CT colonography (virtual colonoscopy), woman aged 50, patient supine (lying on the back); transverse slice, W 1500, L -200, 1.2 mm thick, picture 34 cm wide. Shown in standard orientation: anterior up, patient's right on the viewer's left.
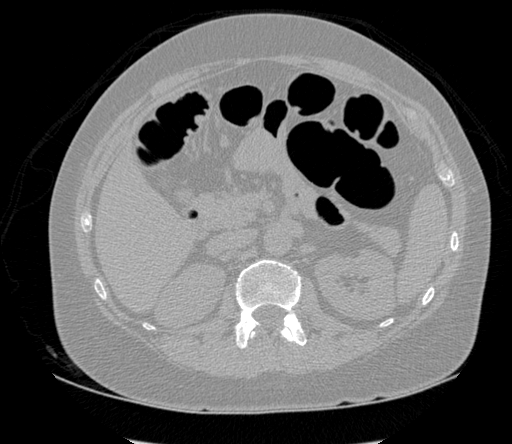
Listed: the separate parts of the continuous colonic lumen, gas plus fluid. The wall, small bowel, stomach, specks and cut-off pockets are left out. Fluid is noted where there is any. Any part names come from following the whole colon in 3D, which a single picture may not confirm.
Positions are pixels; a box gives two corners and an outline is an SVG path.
Level: about 10 cm above the top of the iliac crests. The open lumen of the colon shows in 6 places.
Right colic (hepatic) flexure, on the patient's right, at outline M194 92L201 96L207 105V108L202 109L203 113L193 116V123L197 126L194 129H185L183 143L170 157L158 158L147 163L138 152L139 149L147 153L149 151L139 137L142 127L152 121L158 125L160 121L156 113L161 106L167 103L175 104L186 94Z: 2.2 cm wide. Transverse colon, near the midline, at x1=220 y1=86 x2=261 y2=125: 2.2 cm wide. Descending colon, on the patient's left, at outline M305 122H318L330 133L342 130L365 149L372 150L393 183L391 198L380 207H361L337 191L339 175L328 186L311 181L294 164L287 147L290 132Z: 3.4 cm wide. Transverse colon, on the patient's left, at x1=288 y1=74 x2=334 y2=114: 2.4 cm wide. Transverse colon, on the patient's left, at x1=344 y1=95 x2=382 y2=139: 2.2 cm wide. Transverse colon near the left colic (splenic) flexure, on the patient's left, at x1=377 y1=122 x2=397 y2=147: 1.2 cm wide.
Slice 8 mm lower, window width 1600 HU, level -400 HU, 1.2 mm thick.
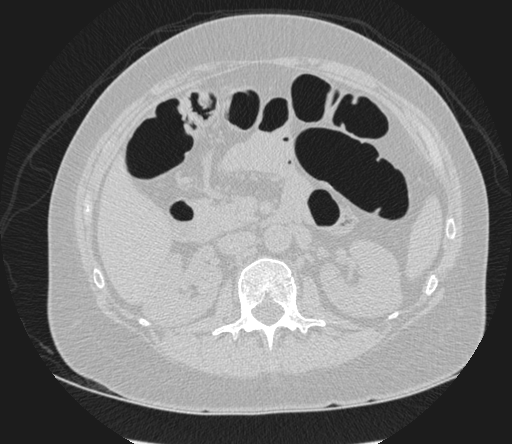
Colon lumen: 6 pieces.
Right colic (hepatic) flexure running into the ascending colon, on the patient's right, at outline M171 99L178 102L175 107L181 116L184 133L191 137L192 144L183 153L182 160L167 170L152 177L135 176L127 164L128 144L144 121L157 117V107Z: 3.5 cm wide. Right colic (hepatic) flexure, on the patient's right, at x1=191 y1=93 x2=215 y2=118: 0.5 cm wide. Transverse colon, near the midline, at x1=229 y1=91 x2=258 y2=128: 1.8 cm wide. Transverse colon, on the patient's left, at x1=292 y1=75 x2=329 y2=121: 2.2 cm wide. Descending colon, on the patient's left, at outline M311 128L340 132L372 146L377 152L375 160H385L404 179V214L391 219L380 215V206L368 211L328 181L310 174L298 159L295 147L298 136Z: 3.4 cm wide. Transverse colon, on the patient's left, at x1=333 y1=95 x2=387 y2=137: 2.2 cm wide.
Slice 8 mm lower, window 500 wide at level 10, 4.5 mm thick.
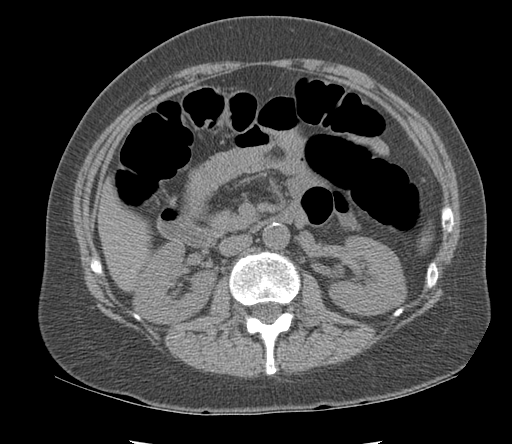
5 separate pieces of colon lumen.
Right colic (hepatic) flexure running into the ascending colon, on the patient's right, at outline M166 102L177 107L178 121L191 135L190 142L185 144L189 156L172 175L158 178L145 197L129 201L119 186V172L147 181L122 161V150L133 129L146 117L155 114L164 122L171 121L158 109Z: 3.7 cm wide. Right colic (hepatic) flexure, on the patient's right, at outline M203 89H210L212 95L216 99L220 100L222 106L219 113L215 117H205L201 123L198 124L193 118V114L186 107L185 101L192 93L201 91Z: 1.8 cm wide. Transverse colon near the right colic (hepatic) flexure, near the midline, at x1=232 y1=94 x2=255 y2=130: 1.5 cm wide. Transverse colon, on the patient's left, at outline M315 81L320 82L325 88L332 85L342 89L332 105L331 116L349 95H355L365 109L379 116L382 122L381 130L374 134L347 129L335 130L330 122L324 124L330 114L329 109L322 112L316 123L305 120L299 112L298 86L303 83L299 89L301 91Z: 1.9 cm wide. Descending colon, on the patient's left, at outline M320 137L348 143L363 151L371 161L380 160L403 171L406 185L416 194L413 219L404 226L397 225V220L387 223L379 220L355 200L352 183L339 184L313 166L307 150Z: 3.3 cm wide.